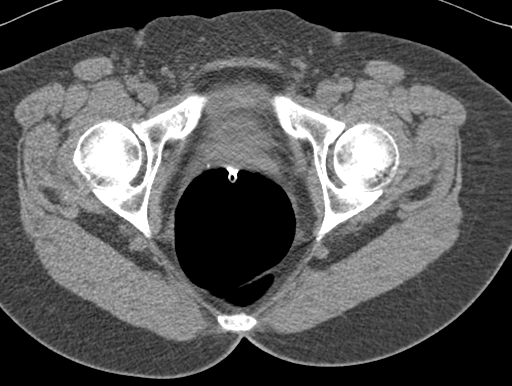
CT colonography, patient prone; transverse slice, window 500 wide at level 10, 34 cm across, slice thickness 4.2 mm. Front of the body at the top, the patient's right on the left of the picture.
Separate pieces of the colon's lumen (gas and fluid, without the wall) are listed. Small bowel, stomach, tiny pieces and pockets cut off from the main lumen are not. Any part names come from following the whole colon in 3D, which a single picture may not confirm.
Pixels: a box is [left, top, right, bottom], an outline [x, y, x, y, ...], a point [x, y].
Level: about 13 cm below the iliac crests. Colon lumen: 2 pieces.
Rectum at [176, 170, 294, 288]: 6.4 cm wide, gas, with bright residue at its wall. Rectum near the sigmoid colon, near the midline, at [236, 285, 260, 301]: 0.7 cm wide, gas only.
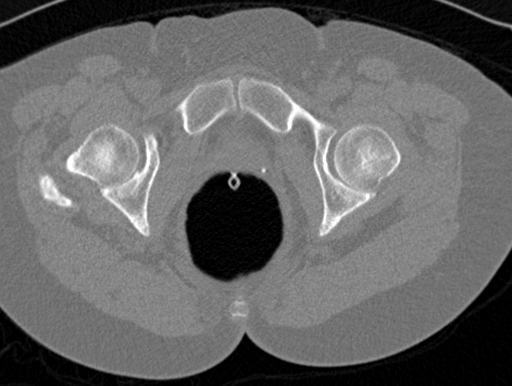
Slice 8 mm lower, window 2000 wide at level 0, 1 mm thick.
Colon lumen: one piece.
Rectum at [186, 173, 281, 279]: 5.5 cm wide, gas, with bright residue at its wall.
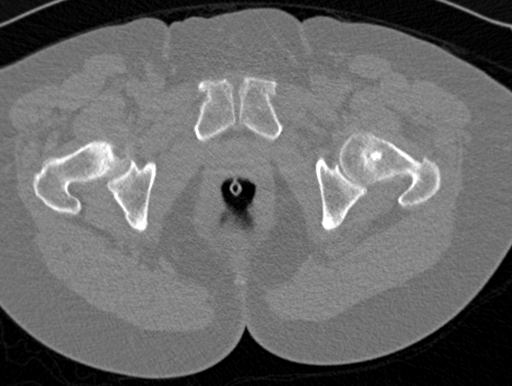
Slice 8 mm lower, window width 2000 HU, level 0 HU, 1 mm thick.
One piece of colon lumen.
Rectum, near the midline, at outline [239, 180, 241, 182, 249, 182, 254, 186, 253, 195, 250, 201, 246, 204, 243, 211, 240, 213, 238, 210, 235, 211, 235, 208, 232, 205, 228, 204, 225, 200, 222, 191, 223, 184, 229, 181, 230, 183, 228, 186, 228, 190, 234, 197, 237, 197, 243, 189]: 0.9 cm wide, gas-filled, no fluid.